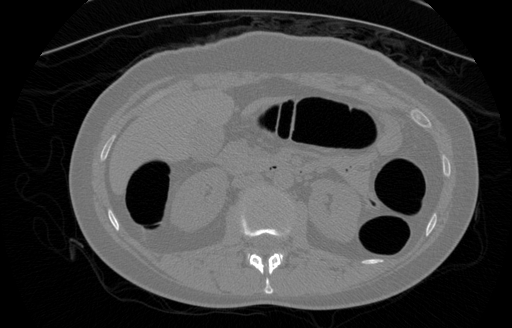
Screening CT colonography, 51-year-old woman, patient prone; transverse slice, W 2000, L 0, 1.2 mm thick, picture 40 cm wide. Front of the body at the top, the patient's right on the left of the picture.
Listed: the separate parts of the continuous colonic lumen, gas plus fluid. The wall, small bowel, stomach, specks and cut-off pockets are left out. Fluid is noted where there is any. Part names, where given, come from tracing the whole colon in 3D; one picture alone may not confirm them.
In pixels: boxes by their left, top, right and bottom edges, outlines as x,y pairs in turn, points as (x, y).
Height: about 11 cm above the top of the iliac crests. Colon lumen: 6 pieces.
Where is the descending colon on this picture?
On the patient's left, (l=359, t=216, r=409, b=253), 2.9 cm wide.
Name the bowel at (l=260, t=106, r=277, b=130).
Transverse colon, 1.1 cm wide.
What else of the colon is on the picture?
Right colic (hepatic) flexure, on the patient's right, (l=126, t=162, r=169, b=228), 3.1 cm wide.
Transverse colon, near the midline, (l=278, t=101, r=292, b=137), 0.9 cm wide.
Transverse colon, on the patient's left, (l=292, t=98, r=375, b=148), 3.6 cm wide.
Transverse colon near the splenic flexure, on the patient's left, (l=375, t=159, r=424, b=214), 3.8 cm wide.